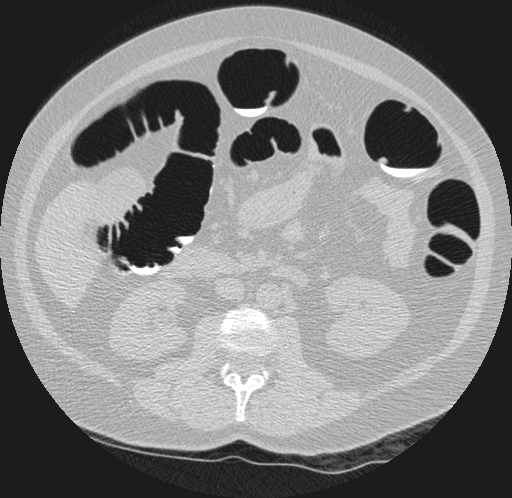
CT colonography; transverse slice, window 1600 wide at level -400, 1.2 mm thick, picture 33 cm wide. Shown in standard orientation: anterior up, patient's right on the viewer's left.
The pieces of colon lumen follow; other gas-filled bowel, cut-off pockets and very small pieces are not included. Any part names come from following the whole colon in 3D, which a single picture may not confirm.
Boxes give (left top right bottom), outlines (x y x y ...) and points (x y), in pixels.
Position: supine (lying on the back), as the fluid layers on the back side.
Level: about 8 cm above the iliac crests. The open lumen of the colon shows in 7 places.
1. Colonic loop, on the patient's right: outline (166 81 198 83 213 97 219 109 219 123 212 155 180 146 185 117 176 108 171 123 165 125 157 116 159 128 155 130 149 128 141 110 144 131 139 135 126 117 132 141 91 165 74 160 73 148 84 130 114 108 124 107 150 85); 2.3 cm wide; gas-filled, no fluid.
2. Colonic loop, on the patient's right: outline (173 153 211 163 203 216 195 233 182 236 183 242 181 235 173 238 180 247 166 247 172 254 169 268 139 274 131 269 126 256 114 256 113 227 118 241 120 223 129 229 126 213 132 215 134 205 140 212 143 210 138 200 147 193 153 194 154 181); 3.5 cm wide; 5% of it is fluid, tagged bright, near 820 HU, up to 8 mm deep, fluid at (130 262 171 274).
3. Colonic loop, near the midline: (218 49 298 115); 3.4 cm wide; about 5% fluid, contrast-tagged, about 1310 HU, up to 6 mm deep, fluid at (235 106 265 115).
4. Colonic loop, on the patient's left: (365 100 440 176); 3.6 cm wide; about 10% fluid, tagged (1120 HU), fluid at (380 160 430 176).
5. Colonic loop, on the patient's left: outline (428 256 434 257 453 270 444 275 430 274 427 270 425 263); 1.0 cm wide; gas only.
6. Colonic loop, on the patient's left: (428 180 479 238); 2.7 cm wide; filled with gas.
7. Colonic loop, on the patient's left: outline (438 234 450 235 462 241 470 249 470 255 465 259 465 261 455 263 431 249 429 244 432 238); 1.5 cm wide; no fluid.